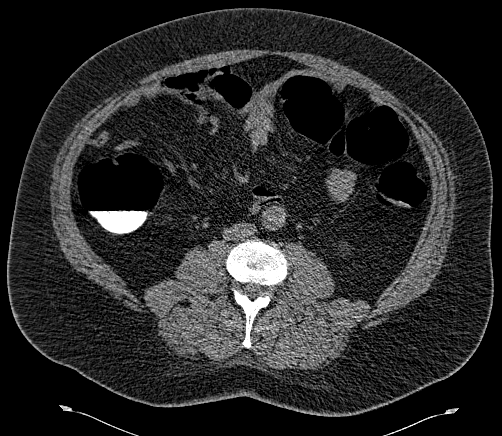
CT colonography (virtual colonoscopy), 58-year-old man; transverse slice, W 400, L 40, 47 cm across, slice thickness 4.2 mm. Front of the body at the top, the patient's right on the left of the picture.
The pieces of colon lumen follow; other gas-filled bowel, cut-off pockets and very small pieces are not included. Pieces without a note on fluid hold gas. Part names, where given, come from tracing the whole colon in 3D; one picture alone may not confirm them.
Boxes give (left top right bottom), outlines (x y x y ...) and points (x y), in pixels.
Position: supine, as the fluid layers on the posterior side.
Height: about 4 cm above the iliac crests. Colon lumen: 5 pieces.
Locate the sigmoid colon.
On the patient's left, (283 77 341 140), 4.1 cm wide; on the patient's left, (331 134 343 152), 1.1 cm wide; on the patient's left, (348 107 407 163), 3.5 cm wide.
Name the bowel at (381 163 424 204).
Descending colon, 3.0 cm wide.
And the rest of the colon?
Ascending colon near the cecum, on the patient's right, (80 154 157 232), 5.4 cm wide, fluid fills about 25%, tagged bright, near 470 HU, up to 23 mm deep, fluid at (91 208 145 232).
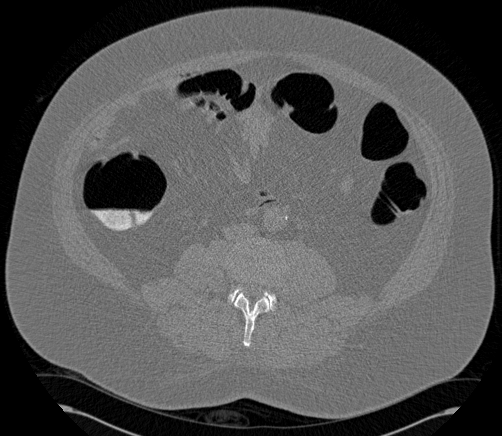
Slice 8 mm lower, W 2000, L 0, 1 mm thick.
4 separate pieces of colon lumen.
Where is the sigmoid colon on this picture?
On the patient's left, (271 73 336 132), 3.8 cm wide; on the patient's left, (362 103 407 159), 3.9 cm wide.
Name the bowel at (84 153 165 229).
Cecum-ascending junction, 6.2 cm wide, fluid fills about 20%, contrast-tagged, about 450 HU, up to 22 mm deep, fluid at (91 207 151 229).
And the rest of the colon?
Descending colon, on the patient's left, outline (398 163 410 164 415 177 424 184 425 194 419 198 415 208 404 210 401 210 387 195 386 198 393 208 387 203 386 205 394 218 386 223 377 223 373 220 373 207 377 198 381 198 379 193 383 191 382 186 386 181 387 169), 3.1 cm wide.
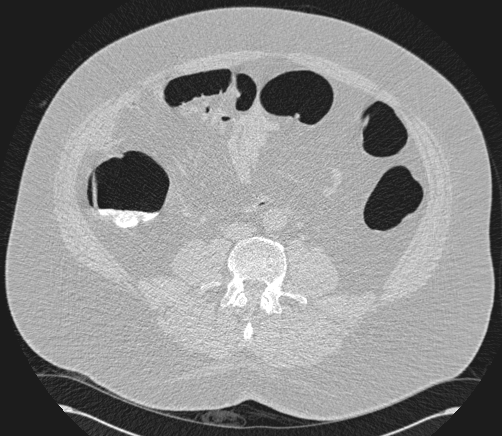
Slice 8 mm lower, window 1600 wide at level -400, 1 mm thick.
Colon lumen: 5 pieces.
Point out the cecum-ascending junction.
On the patient's right, (87 179 92 205), 0.4 cm wide; on the patient's right, (95 151 168 227), 6.1 cm wide, 15% of it is fluid, tagged bright, near 410 HU, up to 19 mm deep, fluid at (98 208 157 227).
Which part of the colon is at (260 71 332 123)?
Sigmoid colon, 4.0 cm wide.
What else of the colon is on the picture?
Sigmoid colon, on the patient's left, (363 101 406 156), 3.8 cm wide.
Descending colon, on the patient's left, (364 166 422 229), 4.1 cm wide.